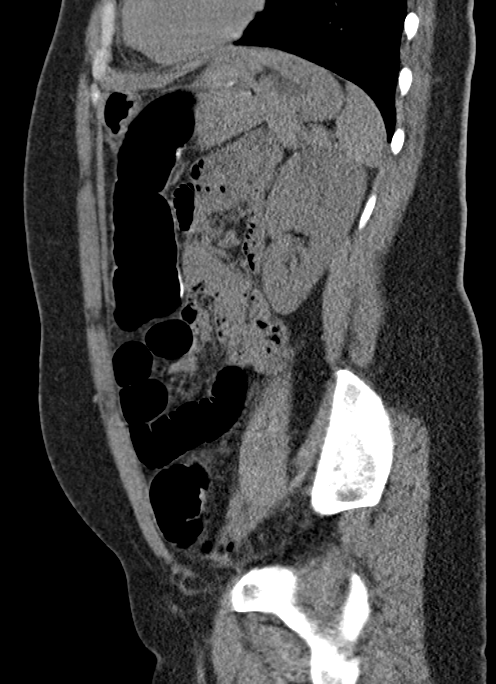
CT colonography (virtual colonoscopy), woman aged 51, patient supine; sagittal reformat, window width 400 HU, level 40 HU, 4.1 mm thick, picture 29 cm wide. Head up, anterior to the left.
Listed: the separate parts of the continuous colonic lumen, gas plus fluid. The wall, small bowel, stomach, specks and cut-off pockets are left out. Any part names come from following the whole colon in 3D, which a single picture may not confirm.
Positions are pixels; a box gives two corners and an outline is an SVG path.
The plane lies 7 cm left of the midline. 2 separate pieces of colon lumen.
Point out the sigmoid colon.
x1=151 y1=467 x2=202 y2=541, 2.7 cm wide, gas-filled, no fluid.
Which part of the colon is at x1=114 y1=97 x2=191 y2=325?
Transverse colon near the splenic flexure, 3.6 cm wide, a trace of fluid.